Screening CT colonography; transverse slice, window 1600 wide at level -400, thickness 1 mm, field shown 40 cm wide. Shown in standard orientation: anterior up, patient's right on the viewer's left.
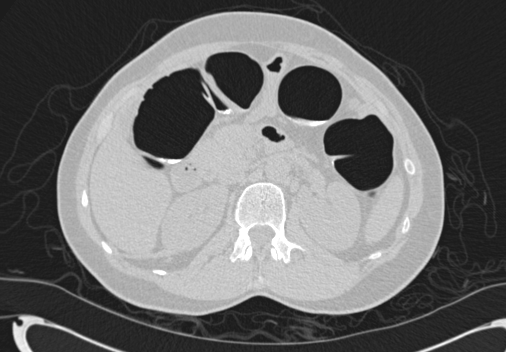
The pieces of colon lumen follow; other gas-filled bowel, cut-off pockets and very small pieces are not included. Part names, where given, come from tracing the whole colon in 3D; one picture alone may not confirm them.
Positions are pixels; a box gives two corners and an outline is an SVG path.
The fluid lies against the posterior wall of the bowel, so the patient is supine (face up).
Level: about 10 cm above the iliac crests. 5 separate pieces of colon lumen.
1. Right colic (hepatic) flexure running into the ascending colon, on the patient's right: x1=134 y1=69 x2=213 y2=158; 5.2 cm wide; gas-filled; some tagged residue lies along the wall.
2. Transverse colon near the right colic (hepatic) flexure, near the midline: x1=206 y1=52 x2=262 y2=108; 3.4 cm wide; gas-filled, no fluid.
3. Right colic (hepatic) flexure, on the patient's right: x1=209 y1=89 x2=226 y2=109; 0.5 cm wide; gas, with bright residue at its wall.
4. Transverse colon, on the patient's left: x1=278 y1=66 x2=341 y2=125; 4.4 cm wide; about 5% fluid, contrast-tagged, about 270 HU, up to 7 mm deep, fluid at x1=294 y1=117 x2=324 y2=125.
5. Descending colon, on the patient's left: x1=324 y1=115 x2=392 y2=189; 3.4 cm wide; gas-filled, no fluid.